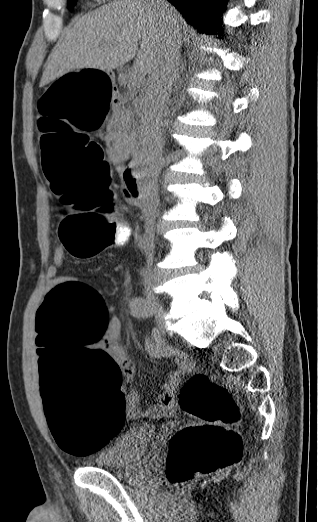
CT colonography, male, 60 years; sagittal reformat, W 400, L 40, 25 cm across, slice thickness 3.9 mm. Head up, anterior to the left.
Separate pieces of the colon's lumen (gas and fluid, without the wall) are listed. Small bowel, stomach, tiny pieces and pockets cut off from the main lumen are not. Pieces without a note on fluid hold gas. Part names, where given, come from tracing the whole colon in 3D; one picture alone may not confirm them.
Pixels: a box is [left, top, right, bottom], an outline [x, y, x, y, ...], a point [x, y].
The fluid lies against the posterior wall of the bowel, so the patient is supine (face up).
The plane lies 2 cm right of the midline. 6 separate pieces of colon lumen.
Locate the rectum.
[167, 427, 245, 480], 3.3 cm wide; rectum near the sigmoid colon, [182, 378, 237, 421], 2.6 cm wide.
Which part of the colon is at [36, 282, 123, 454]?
Cecum near the ascending colon, 6.0 cm wide.
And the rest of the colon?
Right colic (hepatic) flexure, [38, 70, 110, 130], 3.4 cm wide.
Transverse colon, [39, 118, 110, 208], 3.7 cm wide.
Transverse colon, [59, 214, 131, 256], 3.2 cm wide, fluid fills about 15%, tagged (210 HU), up to 16 mm deep, fluid at [112, 223, 131, 243].